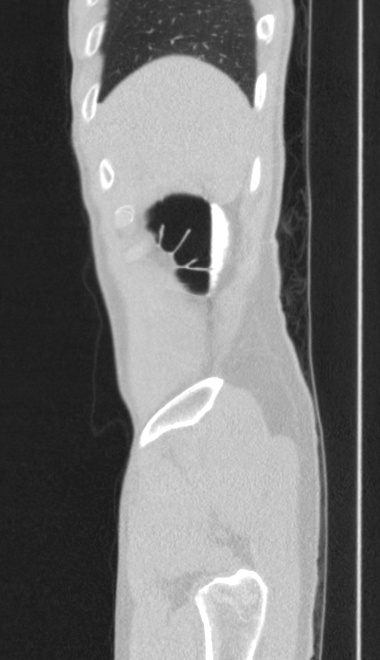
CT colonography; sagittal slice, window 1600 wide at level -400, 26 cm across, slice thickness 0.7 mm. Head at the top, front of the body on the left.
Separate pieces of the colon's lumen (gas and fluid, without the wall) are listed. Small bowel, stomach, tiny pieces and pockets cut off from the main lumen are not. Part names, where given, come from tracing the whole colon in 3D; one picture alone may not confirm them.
Pixels: a box is [left, top, right, bottom], an outline [x, y, x, y, ...], a point [x, y].
Patient supine: fluid settles along the posterior wall.
The plane lies 12 cm right of the midline. Colon lumen: 2 pieces.
1. Right colic (hepatic) flexure running into the ascending colon: [149, 195, 226, 266]; 2.4 cm wide; fluid fills about 20%, tagged bright, near 640 HU, up to 14 mm deep, fluid at [207, 205, 226, 266].
2. Ascending colon near the right colic (hepatic) flexure: [178, 269, 207, 290]; 1.3 cm wide; no fluid.